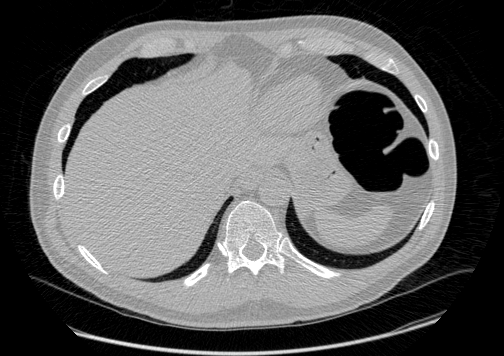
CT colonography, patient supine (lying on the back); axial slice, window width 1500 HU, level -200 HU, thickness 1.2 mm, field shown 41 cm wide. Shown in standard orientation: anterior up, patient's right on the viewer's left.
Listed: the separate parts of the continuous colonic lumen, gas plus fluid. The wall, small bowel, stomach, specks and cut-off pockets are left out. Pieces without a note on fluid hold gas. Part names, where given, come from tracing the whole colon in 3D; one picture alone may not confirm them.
Positions are pixels; a box gives two corners and an outline is an SVG path.
Level: about 19 cm above the iliac crests. The open lumen of the colon shows in one place.
Colonic loop, on the patient's left, at outline M354 91L378 93L391 101L393 106H384L382 112L396 111L402 127L395 130L394 139L381 152L387 155L404 140L415 138L425 151V171L419 175L403 172L399 186L392 190H367L358 182L340 161L329 121L331 112L340 106L337 101Z: 4.6 cm wide, gas-filled; some tagged residue lies along the wall.